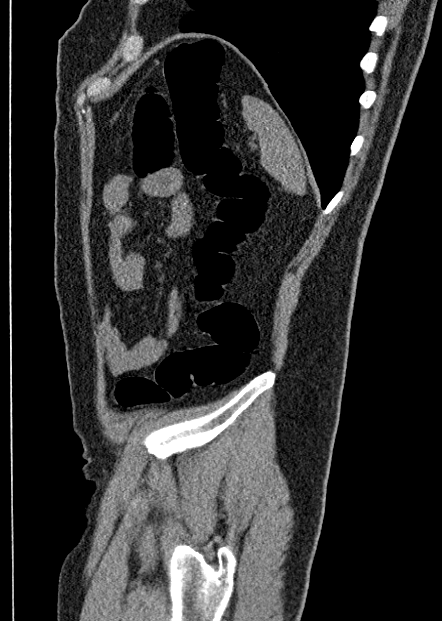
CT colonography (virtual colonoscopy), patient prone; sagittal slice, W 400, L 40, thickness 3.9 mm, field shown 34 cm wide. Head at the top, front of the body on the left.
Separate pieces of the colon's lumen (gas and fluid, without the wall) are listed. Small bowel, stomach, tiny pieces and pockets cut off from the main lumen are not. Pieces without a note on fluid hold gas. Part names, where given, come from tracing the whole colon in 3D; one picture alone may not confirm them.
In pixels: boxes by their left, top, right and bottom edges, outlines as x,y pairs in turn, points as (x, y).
The plane lies 12 cm left of the midline. Colon lumen: 5 pieces.
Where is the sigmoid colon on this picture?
(l=117, t=378, r=167, b=404), 2.0 cm wide.
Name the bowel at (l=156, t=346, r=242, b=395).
Junction of the sigmoid and descending colon, 2.6 cm wide.
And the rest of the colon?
Transverse colon, (l=135, t=94, r=172, b=173), 2.8 cm wide.
Descending colon running into the left colic (splenic) flexure, outline (203,42,217,44,223,53,217,80,212,82,217,108,213,121,222,133,215,151,227,151,238,165,236,176,253,178,266,195,256,210,256,219,231,248,214,251,230,259,231,270,226,280,216,284,218,293,209,297,200,292,202,273,196,246,208,237,214,225,228,222,219,213,223,202,246,199,209,188,206,177,210,172,192,170,182,155,166,63,180,46), 3.9 cm wide.
Descending colon, (l=199, t=303, r=257, b=350), 3.2 cm wide.